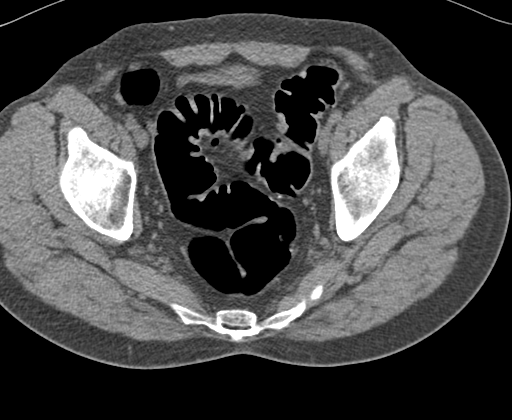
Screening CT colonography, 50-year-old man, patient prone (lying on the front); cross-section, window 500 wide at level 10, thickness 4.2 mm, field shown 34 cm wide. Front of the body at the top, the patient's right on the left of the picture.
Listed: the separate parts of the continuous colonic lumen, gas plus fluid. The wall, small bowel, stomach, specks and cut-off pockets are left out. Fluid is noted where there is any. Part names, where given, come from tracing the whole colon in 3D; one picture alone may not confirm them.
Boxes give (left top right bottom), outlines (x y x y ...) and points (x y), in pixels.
The slice lies about 11 cm below the top of the iliac crests. 5 separate pieces of colon lumen.
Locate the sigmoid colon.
Stretch from the rectum to the sigmoid colon, on the patient's right, outline (197 96 207 100 208 124 198 127 196 136 184 136 198 148 186 154 202 157 214 180 182 200 202 204 221 187 230 195 232 184 242 183 285 209 293 223 292 236 276 235 287 249 286 261 249 292 213 284 196 266 192 247 218 241 243 284 248 269 232 238 270 216 220 228 185 220 173 209 158 163 160 116 169 113 189 128 177 100 184 98 198 119), 2.8 cm wide; on the patient's right, outline (213 96 215 96 217 104 216 112 220 119 223 113 223 100 231 101 236 110 238 110 241 107 243 109 229 128 221 125 214 127 215 101), 1.0 cm wide; near the midline, outline (257 140 261 140 270 148 266 156 266 161 270 165 275 164 280 159 280 156 284 157 290 153 300 156 308 165 307 175 300 186 297 187 291 181 286 183 292 193 281 192 270 187 267 177 261 172 263 161 260 158 251 167 251 162 256 152 255 143), 1.8 cm wide; near the midline, outline (312 67 331 70 336 74 334 82 328 84 332 92 332 102 320 95 316 96 316 101 323 107 307 112 314 122 312 140 302 137 297 141 290 132 291 126 286 114 282 110 277 110 276 95 281 92 291 97 293 91 283 87 282 84 296 77 304 81), 1.6 cm wide.
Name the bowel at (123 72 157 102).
Cecum, 2.0 cm wide.